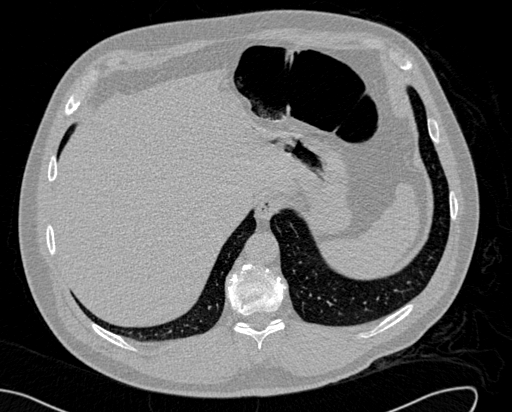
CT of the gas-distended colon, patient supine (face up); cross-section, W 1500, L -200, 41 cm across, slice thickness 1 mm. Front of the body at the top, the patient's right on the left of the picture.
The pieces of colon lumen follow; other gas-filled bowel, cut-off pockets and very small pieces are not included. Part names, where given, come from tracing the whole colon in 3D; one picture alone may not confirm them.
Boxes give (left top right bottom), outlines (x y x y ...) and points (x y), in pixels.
Level: about 18 cm above the top of the iliac crests. The open lumen of the colon shows in one place.
1. Loop of colon, on the patient's left: outline (254 46 284 49 284 67 288 62 289 69 294 53 308 50 346 65 363 83 359 98 366 95 374 104 375 130 361 141 347 141 336 133 339 125 329 131 294 117 288 102 284 110 274 109 271 113 270 107 265 109 258 100 245 96 237 88 243 84 237 79 236 85 234 76 243 53); 5.5 cm wide; filled with gas.
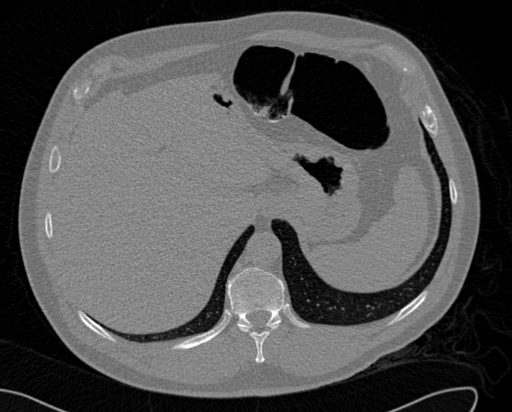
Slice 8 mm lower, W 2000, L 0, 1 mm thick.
Colon lumen: 2 pieces.
1. Loop of colon, near the midline: outline (253 46 277 47 293 54 289 70 281 81 278 92 279 98 285 96 287 106 284 111 276 110 275 116 271 114 276 109 272 107 277 102 276 98 266 96 269 104 264 102 262 105 257 100 253 103 252 99 255 101 256 96 250 97 247 94 245 99 234 83 235 70 241 56); 3.8 cm wide; filled with gas.
2. Loop of colon, on the patient's left: (289 53 388 149); 5.7 cm wide; filled with gas.
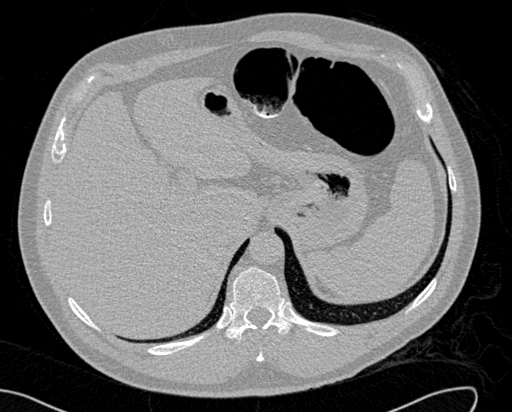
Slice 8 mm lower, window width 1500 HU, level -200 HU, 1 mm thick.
Colon lumen: 2 pieces.
1. Loop of colon, near the midline: (234 48 291 106); 3.7 cm wide; no fluid.
2. Loop of colon, on the patient's left: (293 57 394 155); 5.8 cm wide; filled with gas.